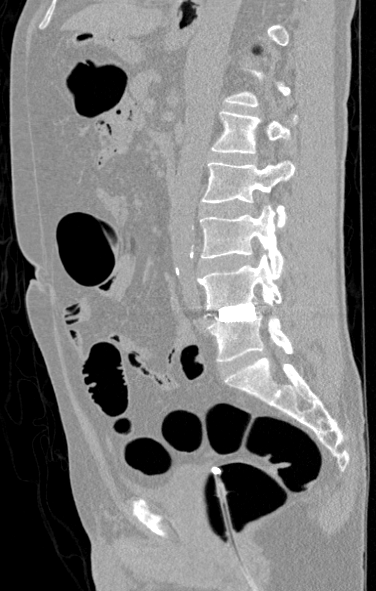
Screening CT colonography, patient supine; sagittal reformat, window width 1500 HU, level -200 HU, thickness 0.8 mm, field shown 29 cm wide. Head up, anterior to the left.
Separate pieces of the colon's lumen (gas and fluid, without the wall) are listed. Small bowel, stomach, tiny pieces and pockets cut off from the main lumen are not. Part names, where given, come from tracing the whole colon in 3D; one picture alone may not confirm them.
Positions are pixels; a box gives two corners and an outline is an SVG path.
The plane lies 2 cm left of the midline. The open lumen of the colon shows in 10 places.
Transverse colon at x1=57 y1=213 x2=114 y2=285: 3.9 cm wide, gas only. Transverse colon at x1=67 y1=60 x2=126 y2=116: 3.5 cm wide, gas only. Sigmoid colon at x1=83 y1=343 x2=127 y2=415: 2.4 cm wide, gas-filled, no fluid. Sigmoid colon at x1=114 y1=419 x2=129 y2=432: 1.0 cm wide, no fluid. Sigmoid colon at x1=125 y1=438 x2=170 y2=474: 2.5 cm wide, no fluid. Sigmoid colon at x1=162 y1=411 x2=201 y2=451: 2.8 cm wide, gas only. Sigmoid colon at x1=206 y1=404 x2=249 y2=453: 2.9 cm wide, filled with gas. Rectum at outline M211 475L214 482V494L212 495L217 498L219 505V514L222 518L224 530L223 535H220L215 531L209 516V505L207 503L206 487L209 477Z: 0.9 cm wide, no fluid. Rectum at outline M233 463L246 464L260 470L274 480L285 494L282 504L246 521L238 531L234 528L227 498L232 491L227 490L221 477V466Z: 3.5 cm wide, gas-filled; some tagged residue lies along the wall. Rectosigmoid region at outline M259 417L285 422L301 430L315 445L320 456L319 468L314 478L302 484L300 487L303 489L291 490L279 474L278 469L289 467L291 462H272L270 453L259 455L248 449L249 434Z: 2.9 cm wide, gas-filled, no fluid.